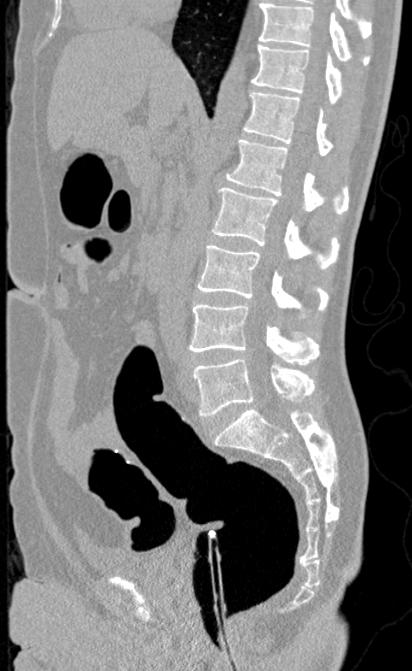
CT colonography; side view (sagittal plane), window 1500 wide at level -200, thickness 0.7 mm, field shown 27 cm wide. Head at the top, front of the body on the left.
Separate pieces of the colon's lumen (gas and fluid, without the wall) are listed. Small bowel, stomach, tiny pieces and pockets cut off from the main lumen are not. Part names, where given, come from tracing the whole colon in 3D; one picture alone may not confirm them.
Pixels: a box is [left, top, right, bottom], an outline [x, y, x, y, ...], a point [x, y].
Patient prone (face down): fluid settles along the anterior wall.
The plane lies in the midline. Colon lumen: 5 pieces.
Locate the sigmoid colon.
Outline [100, 449, 117, 453, 126, 464, 138, 467, 156, 490, 157, 499, 172, 508, 174, 525, 162, 544, 135, 550, 132, 531, 139, 527, 141, 518, 138, 515, 122, 518, 100, 495, 77, 480, 77, 470, 91, 467, 94, 451], 3.1 cm wide, about 5% fluid, not tagged, about 20 HU, up to 11 mm deep, fluid at [75, 467, 90, 488]; stretch from the rectum to the sigmoid colon, outline [138, 346, 150, 349, 158, 367, 162, 389, 151, 399, 170, 406, 201, 444, 226, 464, 239, 461, 267, 473, 287, 490, 293, 501, 298, 539, 292, 575, 283, 587, 246, 609, 227, 615, 217, 536, 226, 524, 224, 520, 194, 522, 186, 510, 188, 499, 168, 491, 127, 445, 118, 427, 115, 385, 125, 360], 5.0 cm wide, no fluid.
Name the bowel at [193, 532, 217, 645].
Rectum, 1.2 cm wide, gas-filled, no fluid.
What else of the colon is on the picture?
Transverse colon, [61, 154, 111, 227], 3.1 cm wide, gas-filled, no fluid.
Colonic loop, [213, 551, 218, 592], 0.2 cm wide, filled with gas.